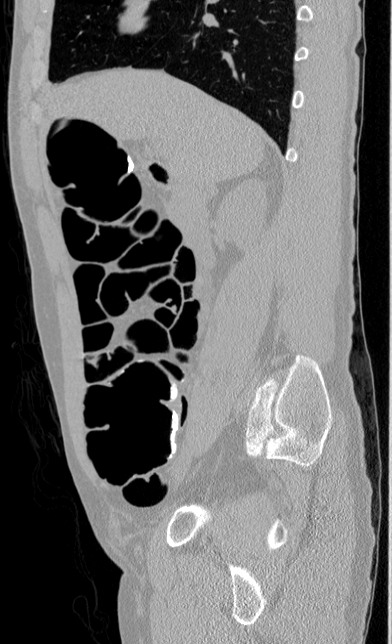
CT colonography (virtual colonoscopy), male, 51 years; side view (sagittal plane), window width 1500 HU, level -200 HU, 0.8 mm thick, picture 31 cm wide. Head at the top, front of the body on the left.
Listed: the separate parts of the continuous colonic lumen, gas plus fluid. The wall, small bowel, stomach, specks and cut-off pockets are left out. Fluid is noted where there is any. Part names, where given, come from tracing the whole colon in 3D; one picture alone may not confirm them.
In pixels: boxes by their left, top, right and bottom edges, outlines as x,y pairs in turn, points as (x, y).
The fluid lies against the posterior wall of the bowel, so the patient is supine (face up).
The plane lies 5 cm right of the midline. 4 separate pieces of colon lumen.
Hepatic flexure running into the ascending colon at (l=47, t=120, r=140, b=220): 4.8 cm wide, gas-filled; some tagged residue lies along the wall. Cecum at (l=84, t=362, r=177, b=484): 5.2 cm wide, 5% of it is fluid, contrast-tagged, about 750 HU, fluid at (l=170, t=385, r=176, b=398) and (l=166, t=411, r=177, b=458). Ascending colon at (l=134, t=211, r=156, b=231): 1.3 cm wide. Cecum-ascending junction at (l=160, t=360, r=182, b=379): 0.6 cm wide.